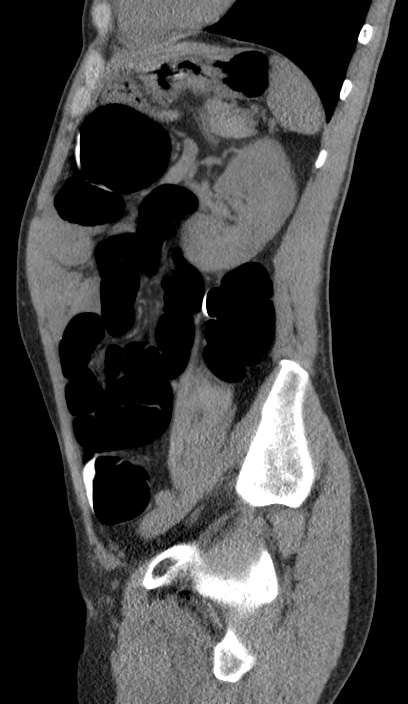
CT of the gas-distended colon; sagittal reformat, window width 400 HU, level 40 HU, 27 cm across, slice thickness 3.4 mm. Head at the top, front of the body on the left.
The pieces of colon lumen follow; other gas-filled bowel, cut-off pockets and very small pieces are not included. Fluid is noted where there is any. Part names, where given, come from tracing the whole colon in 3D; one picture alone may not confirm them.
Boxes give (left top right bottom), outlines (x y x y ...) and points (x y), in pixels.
Patient prone: fluid settles along the anterior wall.
The plane lies 6 cm left of the midline. The open lumen of the colon shows in 3 places.
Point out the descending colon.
(208 264 272 378), 3.7 cm wide, gas, with bright residue at its wall.
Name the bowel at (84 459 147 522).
Sigmoid colon, 3.5 cm wide, 15% of it is fluid, tagged (540 HU), up to 12 mm deep, fluid at (84 459 101 509).
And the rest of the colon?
Transverse colon, (76 106 168 192), 5.0 cm wide, under 5% fluid, tagged (210 HU), up to 5 mm deep, fluid at (76 133 83 167).